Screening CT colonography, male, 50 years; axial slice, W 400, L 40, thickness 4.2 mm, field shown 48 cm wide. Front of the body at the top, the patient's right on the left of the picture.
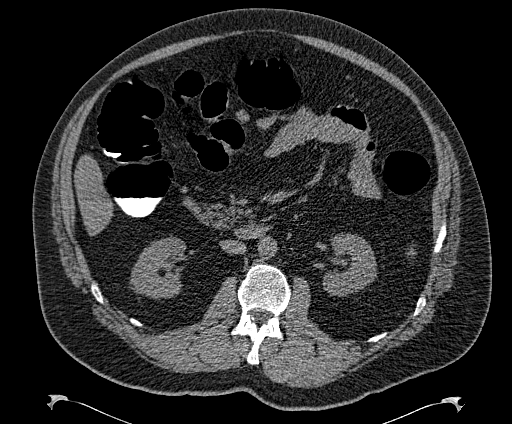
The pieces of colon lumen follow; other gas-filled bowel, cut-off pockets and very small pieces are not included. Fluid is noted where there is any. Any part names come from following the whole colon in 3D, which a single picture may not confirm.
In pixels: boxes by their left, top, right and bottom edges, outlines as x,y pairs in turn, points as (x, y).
Position: supine, as the fluid layers on the posterior side.
Level: about 9 cm above the iliac crests. Colon lumen: 5 pieces.
1. Transverse colon running into the hepatic flexure, on the patient's right: (l=98, t=83, r=162, b=159); 3.9 cm wide; gas, with bright residue at its wall.
2. Ascending colon near the hepatic flexure, on the patient's right: (l=113, t=165, r=168, b=216); 4.3 cm wide; fluid fills about 35%, tagged (580 HU), up to 21 mm deep, fluid at (l=115, t=195, r=160, b=216).
3. Ascending colon near the hepatic flexure, on the patient's right: (l=154, t=162, r=170, b=172); 0.5 cm wide.
4. Transverse colon, near the midline: (l=239, t=61, r=297, b=108); 3.5 cm wide.
5. Descending colon, on the patient's left: (l=386, t=152, r=428, b=193); 3.5 cm wide.